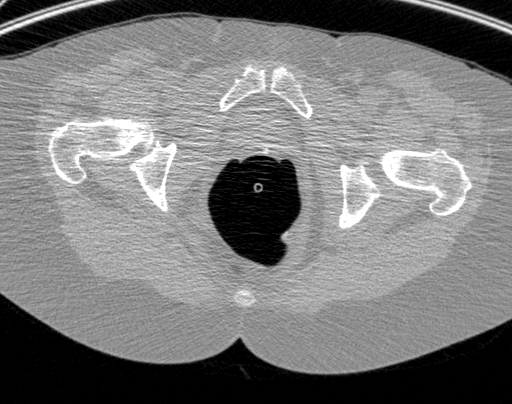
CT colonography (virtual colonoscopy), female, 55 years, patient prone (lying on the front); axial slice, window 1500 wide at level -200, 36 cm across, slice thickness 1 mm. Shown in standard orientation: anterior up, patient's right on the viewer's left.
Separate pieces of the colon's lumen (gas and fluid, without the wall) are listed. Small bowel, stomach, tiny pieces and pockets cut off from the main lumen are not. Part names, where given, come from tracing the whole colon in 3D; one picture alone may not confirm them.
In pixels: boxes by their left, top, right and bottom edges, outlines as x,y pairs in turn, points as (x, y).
Height: about 15 cm below the iliac crests. Colon lumen: one piece.
Loop of colon, near the midline, at (l=209, t=160, r=299, b=264): 5.5 cm wide, gas only.